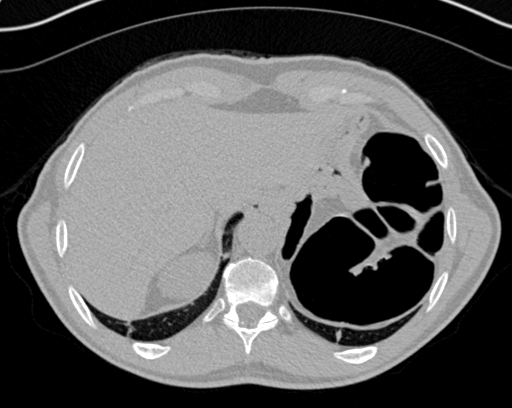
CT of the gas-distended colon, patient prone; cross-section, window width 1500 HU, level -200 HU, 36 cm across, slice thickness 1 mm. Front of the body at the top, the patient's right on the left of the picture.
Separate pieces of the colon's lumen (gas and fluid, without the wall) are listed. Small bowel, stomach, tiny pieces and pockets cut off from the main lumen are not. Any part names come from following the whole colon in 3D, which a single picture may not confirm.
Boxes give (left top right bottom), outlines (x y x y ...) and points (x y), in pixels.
The slice lies about 17 cm above the iliac crests. 5 separate pieces of colon lumen.
1. Colon, on the patient's left: outline (335 217 350 220 373 241 369 254 347 270 355 277 364 268 376 271 378 262 390 259 391 251 403 246 413 248 433 264 430 285 415 304 397 315 364 324 324 318 303 305 291 280 292 264 307 240); 4.0 cm wide; gas only.
2. Colon, on the patient's left: outline (365 209 370 209 378 217 386 228 385 235 381 237 376 236 355 218 354 214 356 212); 1.2 cm wide; gas-filled, no fluid.
3. Colon, on the patient's left: (362 133 441 211); 4.1 cm wide; filled with gas.
4. Colon, on the patient's left: outline (377 207 394 207 405 212 414 221 413 226 410 229 404 231 397 230 390 225 380 213); 1.4 cm wide; no fluid.
5. Colon, on the patient's left: (418 212 443 252); 1.6 cm wide; gas-filled, no fluid.
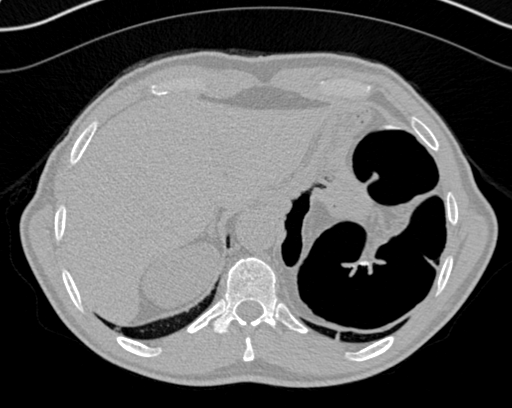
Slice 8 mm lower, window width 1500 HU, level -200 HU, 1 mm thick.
The open lumen of the colon shows in 2 places.
1. Colon, on the patient's left: outline (433 196 443 204 445 242 436 259 438 263 422 255 435 273 420 301 397 318 372 328 339 324 314 313 300 296 298 273 322 233 343 222 360 226 365 239 358 258 339 264 351 268 349 278 359 265 366 266 369 276 374 264 387 263 375 256 378 249 403 232 417 207); 3.8 cm wide; gas-filled; some tagged residue lies along the wall.
2. Colon, on the patient's left: (353 130 438 204); 3.8 cm wide; gas-filled; some tagged residue lies along the wall.
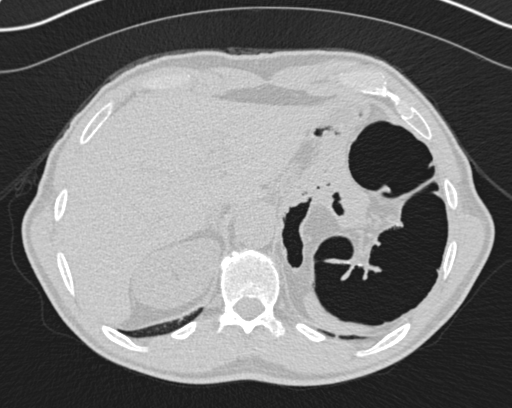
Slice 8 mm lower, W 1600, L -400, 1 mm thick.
Colon lumen: 2 pieces.
1. Colon, on the patient's left: outline (431 183 437 189 430 192 444 204 447 230 435 280 425 296 414 307 379 324 343 320 330 312 315 290 314 257 321 244 333 237 345 238 350 243 349 258 322 260 349 265 340 281 346 280 355 266 363 270 363 281 369 271 380 273 383 270 369 261 373 246 381 245 381 233 404 226 401 218 406 202); 4.2 cm wide; gas-filled, no fluid.
2. Colon, on the patient's left: (349 122 433 196); 4.2 cm wide; gas only.